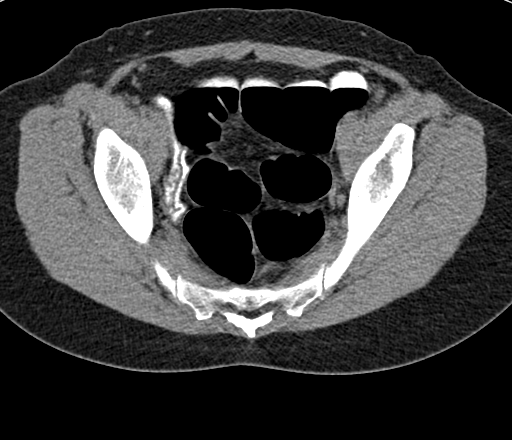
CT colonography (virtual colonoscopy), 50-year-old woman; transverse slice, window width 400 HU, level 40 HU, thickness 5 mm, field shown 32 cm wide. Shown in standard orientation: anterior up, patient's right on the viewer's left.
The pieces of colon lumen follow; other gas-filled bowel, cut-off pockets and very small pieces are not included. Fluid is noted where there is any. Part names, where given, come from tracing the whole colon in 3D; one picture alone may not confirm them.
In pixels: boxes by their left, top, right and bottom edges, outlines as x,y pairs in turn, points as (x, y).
The fluid lies against the anterior wall of the bowel, so the patient is prone.
Height: about 9 cm below the top of the iliac crests. 6 separate pieces of colon lumen.
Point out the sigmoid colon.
On the patient's right, outline (211,82,230,82,239,88,236,89,236,101,233,106,230,106,218,91,220,87,211,87,214,90,214,98,223,108,224,114,222,117,217,117,208,107,202,110,214,127,214,135,207,140,198,142,183,136,180,131,180,123,183,116,191,109,189,107,196,106,200,91,205,89,203,85), 1.7 cm wide, fluid fills about 10%, tagged (320 HU), up to 6 mm deep, fluid at (l=203, t=82, r=239, b=90); near the midline, (l=189, t=162, r=258, b=210), 2.3 cm wide; on the patient's left, outline (343,72,359,74,367,89,358,102,340,114,334,91,327,90,333,123,327,149,286,144,256,127,244,111,241,86,248,81,274,84,280,99,291,84,317,81,327,85), 3.6 cm wide, fluid fills about 15%, tagged (360 HU), fluid at (l=289, t=72, r=367, b=92) and (l=241, t=80, r=275, b=90); near the midline, (l=255, t=213, r=322, b=258), 2.7 cm wide; near the midline, (l=262, t=156, r=330, b=199), 2.6 cm wide.
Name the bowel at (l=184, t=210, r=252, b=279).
Rectosigmoid region, 3.0 cm wide.